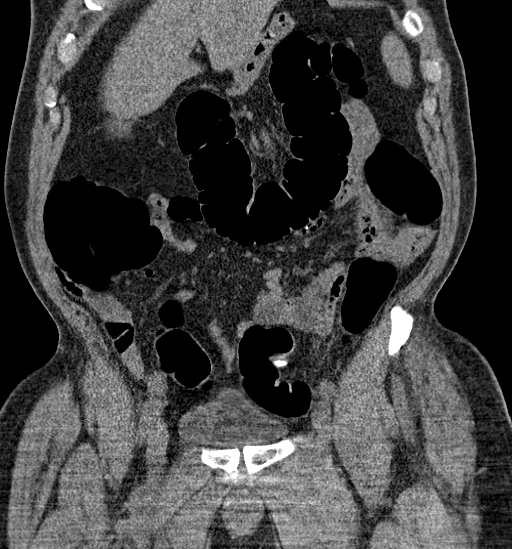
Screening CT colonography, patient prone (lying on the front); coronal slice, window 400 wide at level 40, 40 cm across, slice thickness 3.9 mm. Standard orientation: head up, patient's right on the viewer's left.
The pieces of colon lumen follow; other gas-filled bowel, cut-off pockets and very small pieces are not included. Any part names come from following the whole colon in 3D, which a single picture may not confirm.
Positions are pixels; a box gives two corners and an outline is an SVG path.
Colon lumen: 8 pieces.
| Part | Side | Place | Width | Content |
| --- | --- | --- | --- | --- |
| cecum near the ascending colon | on the patient's right | x1=45 y1=179 x2=160 y2=282 | 4.5 cm | gas only |
| sigmoid colon | on the patient's right | outline M178 331L184 332L194 342L208 362V372L192 384L185 383L176 376L177 368L171 371L166 368L157 347V342L160 339Z | 2.7 cm | no fluid |
| sigmoid colon | on the patient's right | x1=162 y1=306 x2=178 y2=319 | 0.9 cm | filled with gas |
| transverse colon near the splenic flexure | across the midline | outline M294 38L328 54L327 72L318 74L310 55L305 66L314 75L311 82L327 78L339 95L338 109L328 113L341 116L350 136L346 154L335 153L345 158L346 170L332 179L339 183L336 192L312 217L288 224L287 232L272 240L242 243L220 234L204 215L200 194L206 189L198 187L199 172L192 171L191 161L212 139L183 151L178 111L196 92L225 103L211 127L230 123L233 134L222 145L237 140L248 160L246 217L267 183L296 203L284 171L291 160L305 161L292 149L293 139L305 134L290 131L284 115L289 101L277 97L270 80L274 52Z | 3.9 cm | filled with gas |
| sigmoid colon | near the midline | outline M254 328L278 330L289 336V348L265 350L261 359L275 371L272 383L274 388L286 384L287 392L291 395L296 383L306 386L307 405L301 412L284 415L269 410L247 387L239 351L241 341Z | 2.2 cm | gas-filled, no fluid |
| splenic flexure | on the patient's left | x1=333 y1=46 x2=360 y2=80 | 1.9 cm | gas only |
| sigmoid colon near the descending colon | on the patient's left | outline M361 259L388 264L393 269L395 277L368 322L360 328L351 330L346 327L342 310L350 290L348 286L352 276L350 268L355 261Z | 3.1 cm | no fluid |
| descending colon | on the patient's left | outline M384 143L398 146L434 180L440 197V209L435 217L427 221L415 220L408 206L396 211L373 192L367 177V166Z | 4.0 cm | filled with gas |